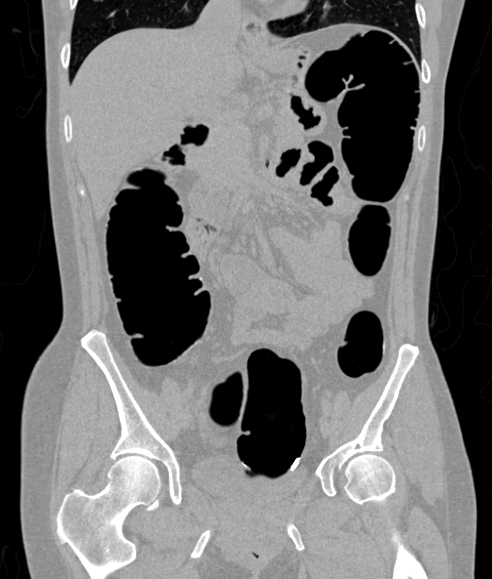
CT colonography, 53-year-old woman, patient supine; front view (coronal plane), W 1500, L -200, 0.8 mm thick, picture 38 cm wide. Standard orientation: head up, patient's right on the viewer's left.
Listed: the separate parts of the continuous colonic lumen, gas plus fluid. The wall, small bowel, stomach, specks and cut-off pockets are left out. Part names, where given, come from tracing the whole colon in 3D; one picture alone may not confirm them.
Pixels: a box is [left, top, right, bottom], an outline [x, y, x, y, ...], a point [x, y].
The open lumen of the colon shows in 6 places.
Ascending colon near the cecum, on the patient's right, at [107, 169, 209, 365]: 5.7 cm wide, no fluid. Upper rectum or lowest sigmoid colon, near the midline, at [210, 373, 242, 424]: 2.2 cm wide, no fluid. Sigmoid colon, near the midline, at [237, 348, 305, 477]: 4.4 cm wide, gas-filled; some tagged residue lies along the wall. Descending colon running into the left colic (splenic) flexure, on the patient's left, at outline [370, 31, 390, 36, 389, 44, 395, 41, 404, 49, 410, 59, 402, 64, 412, 63, 418, 80, 418, 89, 413, 91, 419, 93, 418, 110, 415, 125, 409, 126, 413, 130, 410, 159, 399, 188, 385, 201, 357, 195, 352, 184, 355, 176, 342, 154, 342, 140, 351, 136, 343, 133, 349, 127, 339, 123, 339, 108, 348, 91, 366, 84, 349, 87, 354, 78, 350, 73, 346, 80, 341, 78, 344, 87, 335, 96, 319, 100, 310, 94, 305, 83, 309, 69, 321, 55]: 5.0 cm wide, filled with gas. Junction of the sigmoid and descending colon, on the patient's left, at [338, 312, 382, 376]: 2.9 cm wide, filled with gas. Descending colon, on the patient's left, at [349, 205, 389, 275]: 3.1 cm wide, gas-filled, no fluid.